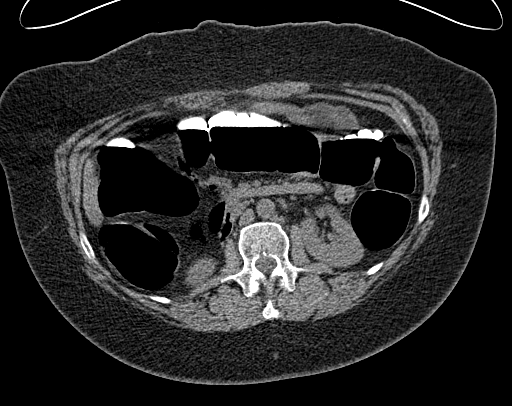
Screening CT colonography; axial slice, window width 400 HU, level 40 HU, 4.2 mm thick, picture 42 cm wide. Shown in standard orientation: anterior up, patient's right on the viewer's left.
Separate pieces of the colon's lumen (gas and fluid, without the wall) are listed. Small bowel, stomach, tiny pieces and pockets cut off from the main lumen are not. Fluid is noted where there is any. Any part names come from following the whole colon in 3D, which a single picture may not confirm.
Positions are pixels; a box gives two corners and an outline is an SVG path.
Position: prone (lying on the front), as the fluid layers on the front side.
Level: about 9 cm above the top of the iliac crests. 7 separate pieces of colon lumen.
1. Colonic loop, on the patient's right: x1=99 y1=139 x2=196 y2=214; 3.9 cm wide; fluid fills about 5%, contrast-tagged, about 930 HU, up to 9 mm deep, fluid at x1=107 y1=139 x2=132 y2=149.
2. Colonic loop, on the patient's right: x1=101 y1=227 x2=113 y2=240; 0.6 cm wide.
3. Colonic loop, on the patient's right: x1=108 y1=226 x2=176 y2=277; 3.5 cm wide.
4. Colonic loop, on the patient's right: x1=147 y1=226 x2=176 y2=249; 0.6 cm wide.
5. Colonic loop, across the midline: x1=180 y1=112 x2=318 y2=171; 4.7 cm wide; fluid fills about 20%, tagged bright, near 850 HU, up to 17 mm deep, fluid at x1=180 y1=112 x2=288 y2=132.
6. Colonic loop, on the patient's left: x1=320 y1=130 x2=413 y2=192; 3.7 cm wide; about 10% fluid, contrast-tagged, about 1030 HU, up to 12 mm deep, fluid at x1=343 y1=130 x2=382 y2=143.
7. Colonic loop, on the patient's left: x1=352 y1=191 x2=409 y2=246; 4.3 cm wide.